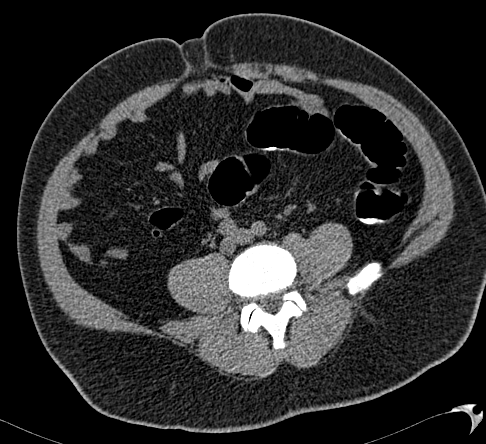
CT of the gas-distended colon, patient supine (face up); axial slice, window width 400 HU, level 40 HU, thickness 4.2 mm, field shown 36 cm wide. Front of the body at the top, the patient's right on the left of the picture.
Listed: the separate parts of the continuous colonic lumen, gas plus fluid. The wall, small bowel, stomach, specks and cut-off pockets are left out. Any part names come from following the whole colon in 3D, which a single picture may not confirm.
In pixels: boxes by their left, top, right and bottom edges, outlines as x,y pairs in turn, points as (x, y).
The slice lies at the top of the iliac crests. Colon lumen: 5 pieces.
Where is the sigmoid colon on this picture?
On the patient's right, (l=210, t=159, r=250, b=204), 2.4 cm wide, gas-filled, no fluid; near the midline, (l=247, t=157, r=265, b=178), 1.1 cm wide, gas only; near the midline, (l=248, t=108, r=332, b=150), 2.8 cm wide, filled with gas.
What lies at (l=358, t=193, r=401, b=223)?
Descending colon, 1.9 cm wide, about 15% fluid, tagged bright, near 730 HU, up to 6 mm deep, fluid at (l=361, t=216, r=383, b=223).
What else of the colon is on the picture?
Descending colon near the sigmoid colon, on the patient's left, outline (342,107,348,110,354,107,364,108,370,113,374,110,384,117,384,124,389,122,400,134,398,142,404,146,404,151,400,154,404,162,393,166,392,169,397,173,391,180,381,182,370,178,369,172,379,170,380,164,366,154,361,141,353,140,337,125,336,113), 2.7 cm wide, gas-filled, no fluid.
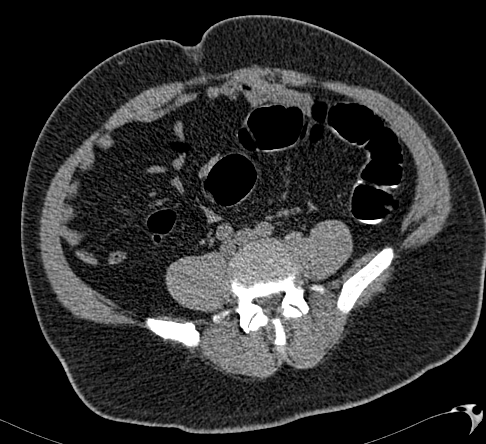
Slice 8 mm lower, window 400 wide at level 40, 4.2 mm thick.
Colon lumen: 5 pieces.
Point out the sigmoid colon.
Near the midline, (l=208, t=155, r=255, b=204), 3.0 cm wide, no fluid; near the midline, (l=240, t=130, r=251, b=146), 0.6 cm wide, gas-filled, no fluid; near the midline, (l=249, t=106, r=301, b=148), 2.8 cm wide, gas-filled, no fluid.
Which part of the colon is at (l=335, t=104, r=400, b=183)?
Descending colon near the sigmoid colon, 2.3 cm wide, gas-filled, no fluid.
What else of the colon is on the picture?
Descending colon, on the patient's left, (l=353, t=187, r=389, b=223), 2.1 cm wide, about 10% fluid, tagged (700 HU), up to 4 mm deep, fluid at (l=361, t=218, r=379, b=223).
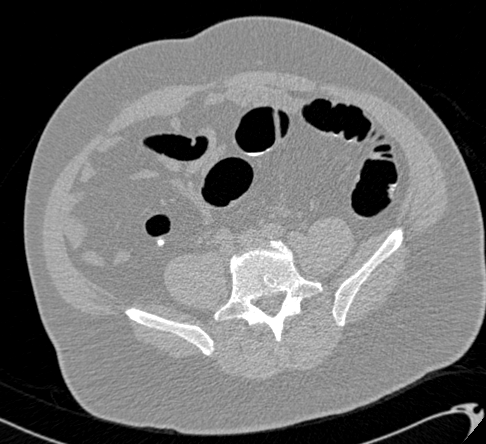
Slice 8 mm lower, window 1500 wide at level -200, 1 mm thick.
Colon lumen: 5 pieces.
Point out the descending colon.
On the patient's left, (l=352, t=160, r=396, b=216), 2.5 cm wide, filled with gas.
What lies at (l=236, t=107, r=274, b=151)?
Sigmoid colon, 2.7 cm wide, gas, with bright residue at its wall.
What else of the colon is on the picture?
Sigmoid colon, near the midline, (l=202, t=158, r=252, b=205), 2.9 cm wide, no fluid.
Sigmoid colon, near the midline, (l=279, t=111, r=288, b=136), 0.6 cm wide, filled with gas.
Junction of the sigmoid and descending colon, on the patient's left, outline (317,99,328,101,331,108,338,104,358,108,370,123,364,137,358,140,358,136,354,135,347,139,343,129,338,132,326,131,306,120,303,115,304,107), 1.9 cm wide, no fluid.